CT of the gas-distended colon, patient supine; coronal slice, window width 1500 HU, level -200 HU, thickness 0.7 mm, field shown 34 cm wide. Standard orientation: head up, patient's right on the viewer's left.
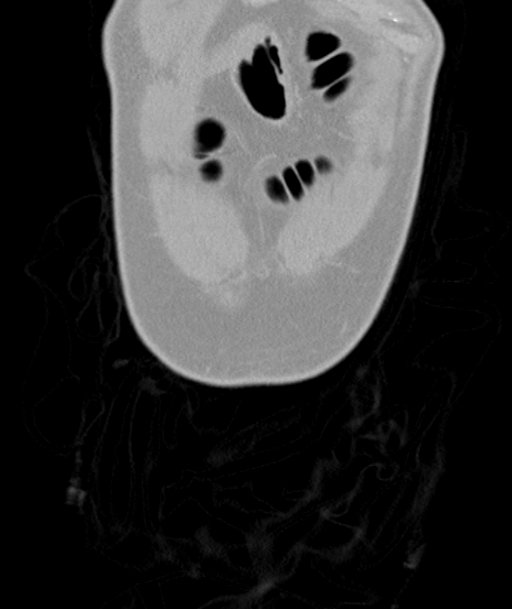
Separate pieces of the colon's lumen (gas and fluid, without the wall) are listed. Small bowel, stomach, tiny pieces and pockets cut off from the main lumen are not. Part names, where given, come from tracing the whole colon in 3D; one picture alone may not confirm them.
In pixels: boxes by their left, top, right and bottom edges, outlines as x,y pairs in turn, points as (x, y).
The open lumen of the colon shows in 8 places.
1. Hepatic flexure, on the patient's right: (l=199, t=121, r=222, b=149); 1.5 cm wide; gas-filled, no fluid.
2. Transverse colon near the hepatic flexure, on the patient's right: (l=204, t=163, r=218, b=175); 0.7 cm wide; no fluid.
3. Transverse colon, near the midline: (l=271, t=179, r=283, b=195); 0.6 cm wide; gas only.
4. Transverse colon, on the patient's left: (l=284, t=169, r=300, b=196); 0.8 cm wide; no fluid.
5. Transverse colon, on the patient's left: (l=296, t=161, r=311, b=181); 0.8 cm wide; no fluid.
6. Transverse colon, on the patient's left: (l=308, t=33, r=337, b=58); 1.5 cm wide; no fluid.
7. Transverse colon, on the patient's left: outline (343,53,349,59,348,67,346,68,345,72,330,83,325,84,324,86,314,86,314,74,319,65,323,64,334,56,342,55); 1.3 cm wide; gas-filled, no fluid.
8. Transverse colon, on the patient's left: (l=326, t=80, r=345, b=96); 0.6 cm wide; gas only.